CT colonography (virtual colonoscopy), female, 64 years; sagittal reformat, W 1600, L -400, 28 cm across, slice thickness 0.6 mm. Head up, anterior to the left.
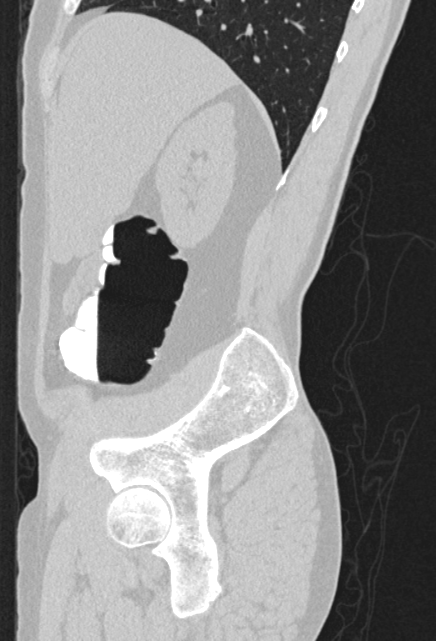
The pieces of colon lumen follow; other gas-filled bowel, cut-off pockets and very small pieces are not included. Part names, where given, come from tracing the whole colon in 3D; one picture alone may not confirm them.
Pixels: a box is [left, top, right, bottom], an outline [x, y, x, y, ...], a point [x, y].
Position: prone (lying on the front), as the fluid layers on the anterior side.
The plane lies 7 cm right of the midline. One piece of colon lumen.
1. Ascending colon near the cecum: outline [136, 216, 154, 222, 145, 229, 147, 234, 155, 235, 159, 229, 164, 232, 176, 249, 168, 255, 170, 259, 185, 262, 182, 289, 173, 301, 160, 344, 152, 347, 153, 355, 145, 360, 149, 368, 140, 379, 119, 383, 84, 378, 65, 364, 61, 335, 75, 325, 83, 302, 105, 286, 99, 280, 99, 271, 104, 263, 103, 237, 107, 230]; 5.2 cm wide; 20% of it is fluid, contrast-tagged, about 1370 HU, up to 26 mm deep, fluid at [99, 225, 116, 283] and [60, 291, 99, 380].